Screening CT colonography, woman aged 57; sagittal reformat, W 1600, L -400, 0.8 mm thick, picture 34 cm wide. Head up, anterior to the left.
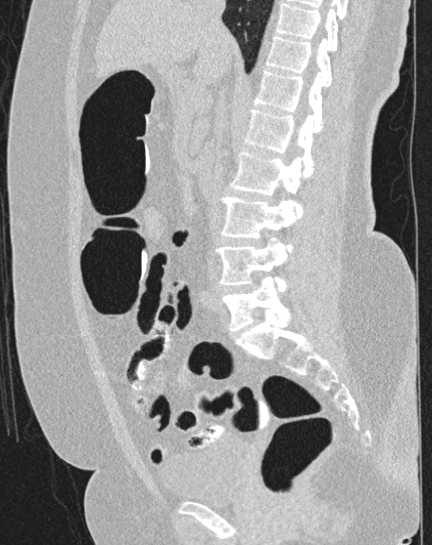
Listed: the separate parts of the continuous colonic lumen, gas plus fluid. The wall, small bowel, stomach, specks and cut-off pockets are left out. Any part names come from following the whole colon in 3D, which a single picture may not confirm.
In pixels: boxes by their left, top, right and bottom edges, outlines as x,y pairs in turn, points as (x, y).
The fluid lies against the posterior wall of the bowel, so the patient is supine (face up).
The plane lies 2 cm right of the midline. The open lumen of the colon shows in 8 places.
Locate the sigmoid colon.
(l=189, t=342, r=231, b=378), 1.8 cm wide, no fluid; outline (225,393,229,393,231,395,231,407,225,407,222,412,218,414,214,414,211,410,207,411,204,408,203,402,206,401,211,403), 1.1 cm wide, no fluid; outline (244,387,251,391,252,399,256,405,264,404,266,407,267,420,265,425,261,428,256,427,250,430,241,430,235,425,234,416,245,406,238,393), 2.0 cm wide, fluid fills about 25%, tagged (670 HU), up to 9 mm deep, fluid at (l=256, t=404, r=267, b=427).
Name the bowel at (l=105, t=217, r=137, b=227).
Transverse colon, 0.7 cm wide, no fluid.
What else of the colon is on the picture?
Transverse colon running into the right colic (hepatic) flexure, (l=79, t=71, r=154, b=214), 4.9 cm wide, under 5% fluid, tagged bright, near 730 HU, up to 4 mm deep, fluid at (l=145, t=156, r=149, b=170).
Transverse colon, (l=81, t=228, r=146, b=314), 4.8 cm wide, a little fluid, tagged bright, near 1070 HU, up to 5 mm deep, fluid at (l=141, t=252, r=146, b=266).
Rectum, outline (317,418,328,421,329,426,334,428,335,438,290,479,288,488,273,490,268,487,262,474,262,462,274,433,283,424), 3.6 cm wide, a little fluid, up to 5 mm deep, fluid at (l=330, t=428, r=336, b=440).
Rectum near the sigmoid colon, (l=263, t=376, r=319, b=417), 2.7 cm wide, gas only.